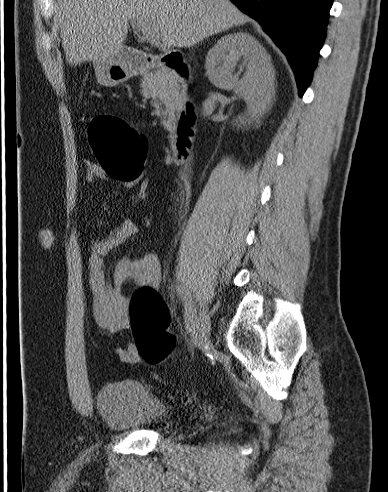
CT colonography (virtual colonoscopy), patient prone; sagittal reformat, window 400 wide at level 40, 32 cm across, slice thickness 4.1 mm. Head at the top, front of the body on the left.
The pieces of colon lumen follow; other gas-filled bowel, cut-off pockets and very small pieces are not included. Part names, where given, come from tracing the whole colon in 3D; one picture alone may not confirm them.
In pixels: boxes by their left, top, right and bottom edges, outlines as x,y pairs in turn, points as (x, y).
The plane lies 4 cm right of the midline. Colon lumen: 2 pieces.
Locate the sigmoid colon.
(l=131, t=289, r=171, b=362), 2.9 cm wide, gas only.
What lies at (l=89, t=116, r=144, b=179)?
Transverse colon, 3.3 cm wide, gas only.